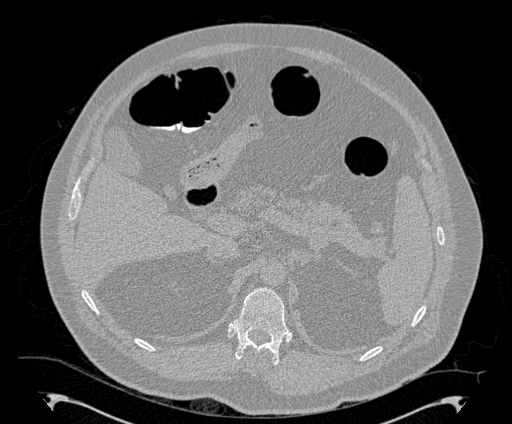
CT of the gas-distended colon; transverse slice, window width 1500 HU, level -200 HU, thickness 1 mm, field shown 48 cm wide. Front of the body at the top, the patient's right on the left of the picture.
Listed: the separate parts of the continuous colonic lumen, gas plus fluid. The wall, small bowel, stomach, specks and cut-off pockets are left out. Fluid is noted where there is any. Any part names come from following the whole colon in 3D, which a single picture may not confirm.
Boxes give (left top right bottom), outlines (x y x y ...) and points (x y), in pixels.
Patient supine: fluid settles along the posterior wall.
Height: about 15 cm above the top of the iliac crests. Colon lumen: 4 pieces.
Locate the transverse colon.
On the patient's right, (130 67 228 132), 4.3 cm wide, fluid fills about 5%, tagged bright, near 890 HU, fluid at (165 121 197 132); on the patient's right, (227 73 233 86), 0.6 cm wide; on the patient's left, (272 66 319 115), 3.8 cm wide.
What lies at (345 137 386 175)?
Descending colon, 3.3 cm wide.